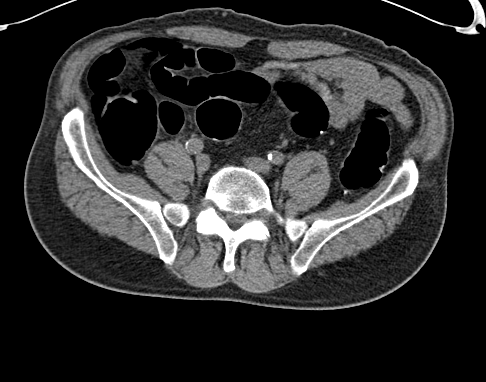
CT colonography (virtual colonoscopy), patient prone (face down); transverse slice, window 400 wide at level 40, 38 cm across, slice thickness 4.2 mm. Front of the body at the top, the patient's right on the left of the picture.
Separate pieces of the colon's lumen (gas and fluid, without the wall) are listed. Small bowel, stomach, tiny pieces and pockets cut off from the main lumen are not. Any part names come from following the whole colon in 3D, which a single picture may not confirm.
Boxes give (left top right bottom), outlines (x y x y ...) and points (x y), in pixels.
Level: about 4 cm below the top of the iliac crests. The open lumen of the colon shows in 5 places.
1. Cecum, on the patient's right: (94 97 104 115); 0.7 cm wide; gas-filled, no fluid.
2. Cecum, on the patient's right: (102 93 155 161); 3.9 cm wide; no fluid.
3. Sigmoid colon, near the midline: (197 100 240 137); 2.8 cm wide; gas-filled, no fluid.
4. Sigmoid colon, on the patient's left: outline (294 85 314 93 326 109 326 124 324 129 320 128 316 134 302 134 294 127 294 120 300 114 301 108 289 106 283 94 283 90 287 86); 2.1 cm wide; no fluid.
5. Junction of the sigmoid and descending colon, on the patient's left: outline (369 121 378 121 386 129 387 146 383 152 385 160 384 163 375 167 379 175 373 182 366 186 363 184 348 186 343 182 341 175 345 170 347 159 356 148 359 137); 2.3 cm wide; filled with gas.